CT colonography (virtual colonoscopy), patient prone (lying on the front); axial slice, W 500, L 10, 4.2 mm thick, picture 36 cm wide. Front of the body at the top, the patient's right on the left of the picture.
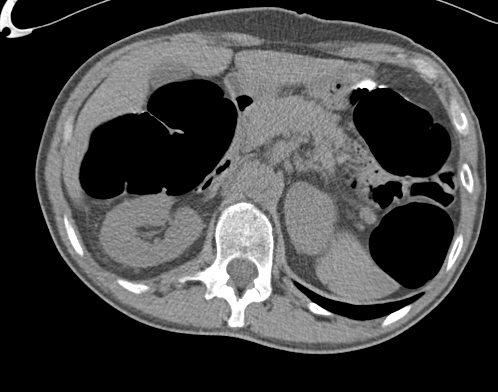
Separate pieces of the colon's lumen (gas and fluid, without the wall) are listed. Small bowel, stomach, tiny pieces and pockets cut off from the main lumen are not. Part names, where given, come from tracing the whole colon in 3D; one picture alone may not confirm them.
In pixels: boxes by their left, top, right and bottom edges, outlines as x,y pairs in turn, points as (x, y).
The slice lies about 11 cm above the iliac crests. The open lumen of the colon shows in 3 places.
Transverse colon running into the hepatic flexure, on the patient's right, at (l=81, t=82, r=235, b=197): 4.7 cm wide, gas only. Transverse colon near the splenic flexure, on the patient's left, at (l=355, t=83, r=448, b=174): 4.5 cm wide, a little fluid, contrast-tagged, about 660 HU, up to 7 mm deep, fluid at (l=358, t=83, r=380, b=91). Descending colon near the splenic flexure, on the patient's left, at (l=370, t=204, r=451, b=286): 4.5 cm wide, no fluid.
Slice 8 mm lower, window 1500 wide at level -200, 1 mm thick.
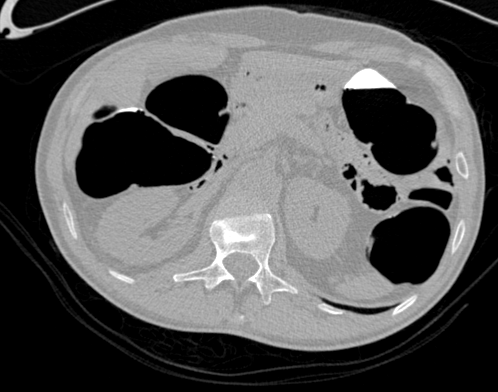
5 separate pieces of colon lumen.
Hepatic flexure, on the patient's right, at (l=76, t=111, r=211, b=197): 5.1 cm wide, gas-filled; some tagged residue lies along the wall. Ascending colon, on the patient's right, at (l=95, t=108, r=111, b=117): 0.5 cm wide, no fluid. Transverse colon, on the patient's right, at (l=146, t=75, r=228, b=143): 4.0 cm wide, filled with gas. Transverse colon, on the patient's left, at outline (363,69,376,71,404,96,406,104,417,106,432,117,435,131,429,145,436,152,421,169,410,173,388,170,375,158,371,149,374,144,360,140,351,128,343,105,344,86): 4.3 cm wide, about 10% fluid, tagged (1080 HU), up to 16 mm deep, fluid at (l=344, t=69, r=395, b=90). Descending colon near the splenic flexure, on the patient's left, at (l=370, t=207, r=449, b=283): 4.9 cm wide, gas only.
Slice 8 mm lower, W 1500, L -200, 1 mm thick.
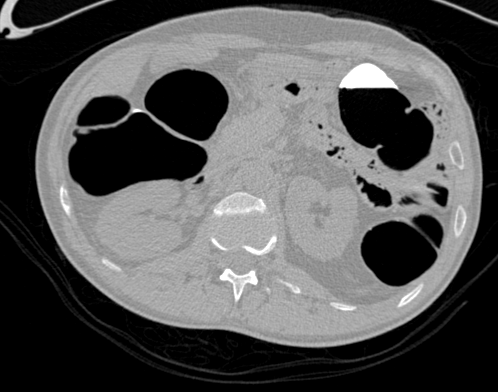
6 separate pieces of colon lumen.
Hepatic flexure, on the patient's right, at outline (135,113,147,115,167,133,202,148,206,155,204,164,183,179,139,180,105,194,89,193,70,172,69,154,77,142,75,134,115,128): 4.6 cm wide, gas only. Ascending colon, on the patient's right, at (l=78, t=97, r=129, b=125): 1.9 cm wide, filled with gas. Transverse colon, on the patient's right, at (l=145, t=70, r=227, b=139): 4.6 cm wide, filled with gas. Transverse colon, on the patient's left, at outline (365,63,381,69,405,97,409,103,403,109,405,114,416,109,432,127,427,153,407,168,386,164,378,153,384,146,377,143,369,147,358,142,341,118,340,84,350,70): 4.6 cm wide, about 15% fluid, tagged (1060 HU), up to 20 mm deep, fluid at (l=340, t=63, r=396, b=90). Descending colon, on the patient's left, at (l=361, t=222, r=436, b=285): 4.3 cm wide, gas only. Descending colon near the splenic flexure, on the patient's left, at outline (423,215,433,218,441,228,442,234,438,246,414,221,414,218): 1.2 cm wide, filled with gas.